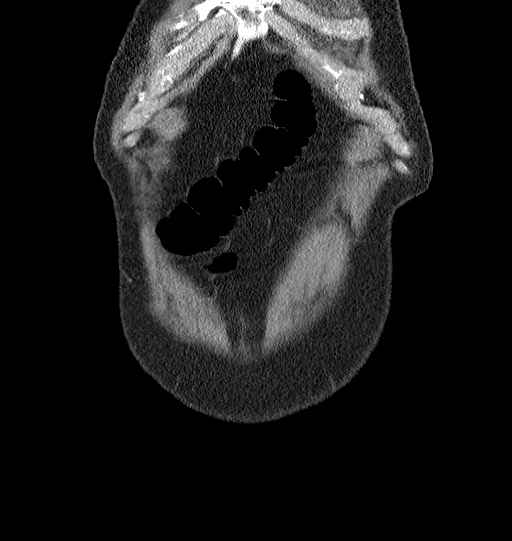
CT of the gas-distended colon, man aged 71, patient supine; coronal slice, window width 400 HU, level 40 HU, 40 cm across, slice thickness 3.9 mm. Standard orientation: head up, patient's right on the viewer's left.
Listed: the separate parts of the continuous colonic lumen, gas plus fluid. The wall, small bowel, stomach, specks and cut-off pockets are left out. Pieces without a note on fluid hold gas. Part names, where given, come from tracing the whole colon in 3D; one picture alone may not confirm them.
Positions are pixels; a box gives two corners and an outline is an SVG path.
One piece of colon lumen.
Transverse colon, on the patient's right, at outline M287 75L298 80L307 97L305 104L310 108L312 125L304 141L289 161L272 170L263 184L252 186L245 204L239 203L238 211L230 213V225L224 233L216 235L213 243L190 251L170 246L159 232L161 225L168 221L173 227L171 215L184 205L202 215L189 200L199 182L214 179L224 190L220 176L223 165L242 163L246 152L261 158L256 139L264 130L291 131L276 120L274 112L281 102L291 100L277 88L279 80Z: 2.8 cm wide.